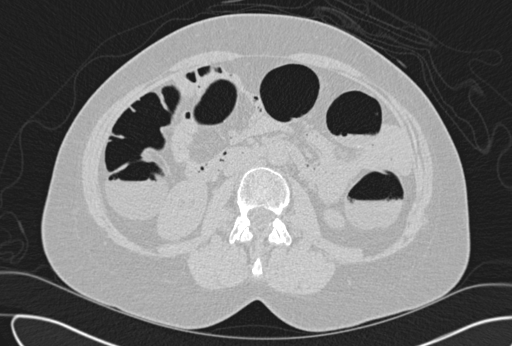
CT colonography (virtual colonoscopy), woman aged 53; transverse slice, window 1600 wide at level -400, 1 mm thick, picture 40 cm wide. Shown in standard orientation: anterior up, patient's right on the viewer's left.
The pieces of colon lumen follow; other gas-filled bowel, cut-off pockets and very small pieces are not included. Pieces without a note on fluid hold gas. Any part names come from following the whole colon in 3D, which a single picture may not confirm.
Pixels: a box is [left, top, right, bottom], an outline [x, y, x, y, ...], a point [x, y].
The fluid lies against the back wall of the bowel, so the patient is supine (lying on the back).
The slice lies about 5 cm above the top of the iliac crests. 5 separate pieces of colon lumen.
| Part | Side | Place | Width | Content |
| --- | --- | --- | --- | --- |
| hepatic flexure running into the ascending colon | on the patient's right | outline [165, 87, 173, 87, 177, 91, 178, 99, 173, 111, 169, 112, 169, 122, 158, 128, 163, 144, 160, 148, 144, 147, 138, 160, 154, 163, 159, 170, 151, 173, 154, 180, 164, 181, 167, 186, 157, 215, 131, 219, 118, 213, 108, 200, 110, 176, 122, 171, 130, 163, 126, 161, 109, 170, 105, 160, 106, 148, 112, 141, 110, 137, 125, 138, 124, 135, 113, 132, 113, 127, 127, 109, 134, 113, 136, 110, 132, 104, 146, 94, 154, 93, 162, 108, 170, 111, 162, 92] | 3.9 cm | 35% of it is fluid, untagged (20 HU), up to 34 mm deep, fluid at [108, 177, 167, 219] |
| cecum | on the patient's right | [194, 80, 235, 123] | 2.4 cm | gas |
| transverse colon | near the midline | [260, 64, 318, 121] | 4.0 cm | gas |
| transverse colon | on the patient's left | [327, 91, 380, 149] | 4.1 cm | 20% of it is fluid, not tagged, about 30 HU, up to 13 mm deep, fluid at [334, 133, 377, 149] |
| descending colon | on the patient's left | [349, 172, 402, 229] | 3.9 cm | 55% of it is fluid, untagged (20 HU), up to 25 mm deep, fluid at [351, 198, 402, 229] |